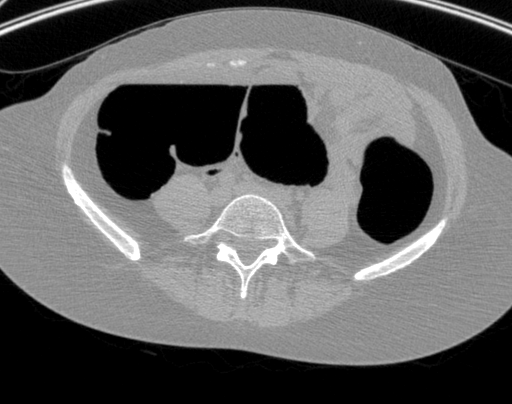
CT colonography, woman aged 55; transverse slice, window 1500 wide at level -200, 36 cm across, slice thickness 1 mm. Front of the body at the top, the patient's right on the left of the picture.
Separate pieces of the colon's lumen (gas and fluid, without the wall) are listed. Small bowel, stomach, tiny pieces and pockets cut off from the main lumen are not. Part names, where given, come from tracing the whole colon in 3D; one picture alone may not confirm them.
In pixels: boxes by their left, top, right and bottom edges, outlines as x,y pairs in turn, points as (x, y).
Position: prone (face down), as the fluid layers on the anterior side.
Height: about 1 cm below the top of the iliac crests. Colon lumen: 3 pieces.
1. Colon, on the patient's right: (l=96, t=58, r=248, b=198); 6.0 cm wide; fluid fills about 15%, untagged (10 HU), up to 20 mm deep, fluid at (l=126, t=58, r=248, b=86).
2. Colon, near the midline: (l=240, t=65, r=327, b=185); 5.0 cm wide; 10% of it is fluid, untagged (0 HU), up to 15 mm deep, fluid at (l=252, t=65, r=296, b=85).
3. Colon, on the patient's left: (l=357, t=138, r=432, b=242); 4.9 cm wide; gas-filled, no fluid.